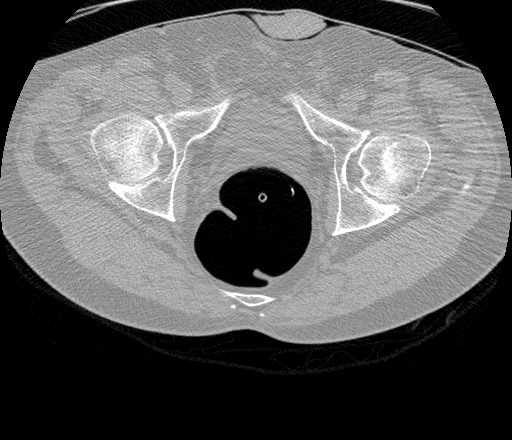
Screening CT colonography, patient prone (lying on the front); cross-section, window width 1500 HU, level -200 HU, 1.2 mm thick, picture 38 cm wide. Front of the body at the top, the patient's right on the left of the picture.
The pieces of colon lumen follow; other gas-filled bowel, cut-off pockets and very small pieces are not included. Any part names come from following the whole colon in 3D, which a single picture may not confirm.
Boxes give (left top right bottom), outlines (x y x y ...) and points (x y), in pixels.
Height: about 15 cm below the top of the iliac crests. One piece of colon lumen.
1. Rectum, across the midline: (195 168 310 286); 5.5 cm wide; no fluid.